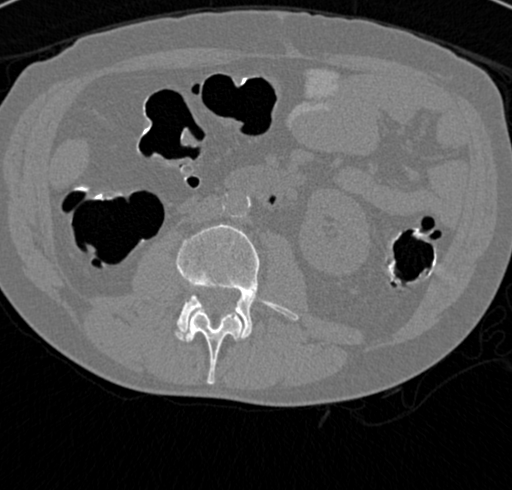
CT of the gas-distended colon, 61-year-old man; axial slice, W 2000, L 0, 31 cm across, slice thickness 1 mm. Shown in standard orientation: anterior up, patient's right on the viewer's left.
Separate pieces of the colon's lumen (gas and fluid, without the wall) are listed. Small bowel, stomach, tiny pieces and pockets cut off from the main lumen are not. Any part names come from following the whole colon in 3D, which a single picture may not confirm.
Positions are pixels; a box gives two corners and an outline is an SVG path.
Patient prone (lying on the front): fluid settles along the front wall.
The slice lies about 3 cm above the iliac crests. The open lumen of the colon shows in 4 places.
1. Ascending colon near the right colic (hepatic) flexure, on the patient's right: outline M81 186L93 194L120 193L127 203L137 192L154 195L163 210L157 231L150 237L139 238L119 261L109 263L100 259L99 266L93 264V260L99 259L97 249L85 241V249L81 248L72 224L76 209L88 200L87 193L74 207L68 211L63 209L67 196Z; 3.3 cm wide; fluid fills about 5%, contrast-tagged, about 380 HU, fluid at x1=74 y1=186 x2=122 y2=201.
2. Transverse colon near the right colic (hepatic) flexure, on the patient's right: outline M163 90L180 95L194 123L203 133L199 139L186 125L180 131L179 145L184 148H197L198 153L194 158L189 155L167 158L155 150L146 155L140 149L142 138L153 125L147 115L146 104L151 96Z; 2.2 cm wide; gas, with bright residue at its wall.
3. Transverse colon, near the midline: x1=202 y1=75 x2=275 y2=134; 2.4 cm wide; gas, with bright residue at its wall.
4. Descending colon, on the patient's left: x1=394 y1=230 x2=432 y2=280; 2.0 cm wide; gas-filled; some tagged residue lies along the wall.